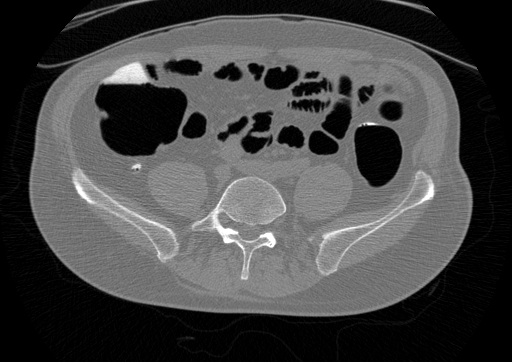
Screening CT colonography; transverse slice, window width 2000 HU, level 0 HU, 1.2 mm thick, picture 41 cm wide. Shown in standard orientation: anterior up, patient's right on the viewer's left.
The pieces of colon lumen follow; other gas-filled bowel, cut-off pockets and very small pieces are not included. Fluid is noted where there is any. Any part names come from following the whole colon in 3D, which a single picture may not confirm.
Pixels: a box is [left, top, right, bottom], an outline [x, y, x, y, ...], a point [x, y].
Patient prone (lying on the front): fluid settles along the front wall.
Level: about 2 cm below the iliac crests. The open lumen of the colon shows in 3 places.
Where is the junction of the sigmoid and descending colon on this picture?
On the patient's left, [355, 126, 401, 185], 3.6 cm wide, gas-filled; some tagged residue lies along the wall; on the patient's left, [381, 102, 400, 119], 1.4 cm wide.
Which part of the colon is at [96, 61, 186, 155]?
Cecum, 5.2 cm wide, fluid fills about 15%, tagged bright, near 770 HU, up to 20 mm deep, fluid at [100, 61, 148, 85].
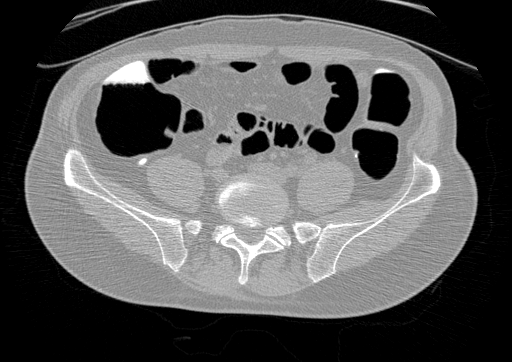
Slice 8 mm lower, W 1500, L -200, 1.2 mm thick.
3 separate pieces of colon lumen.
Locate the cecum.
On the patient's right, [96, 60, 180, 155], 5.5 cm wide, fluid fills about 15%, tagged (750 HU), up to 22 mm deep, fluid at [103, 60, 148, 86].
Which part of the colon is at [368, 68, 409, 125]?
Sigmoid colon near the descending colon, 3.0 cm wide, fluid fills about 5%, tagged (500 HU), up to 6 mm deep, fluid at [375, 68, 394, 74].
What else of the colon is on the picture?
Junction of the sigmoid and descending colon, on the patient's left, [353, 129, 397, 178], 2.9 cm wide.
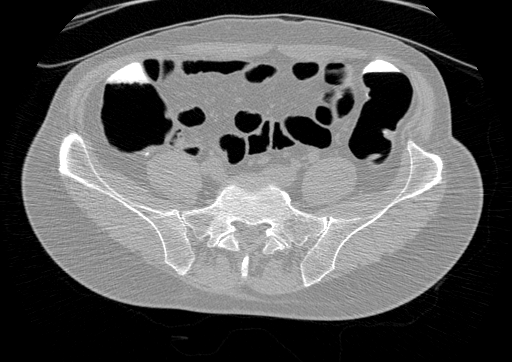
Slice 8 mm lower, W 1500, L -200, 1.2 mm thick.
2 separate pieces of colon lumen.
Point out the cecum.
On the patient's right, [101, 61, 171, 151], 5.0 cm wide, 15% of it is fluid, tagged (760 HU), up to 20 mm deep, fluid at [106, 61, 148, 85].
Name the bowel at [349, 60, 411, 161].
Sigmoid colon near the descending colon, 3.3 cm wide, fluid fills about 10%, contrast-tagged, about 1070 HU, up to 12 mm deep, fluid at [364, 60, 399, 74].